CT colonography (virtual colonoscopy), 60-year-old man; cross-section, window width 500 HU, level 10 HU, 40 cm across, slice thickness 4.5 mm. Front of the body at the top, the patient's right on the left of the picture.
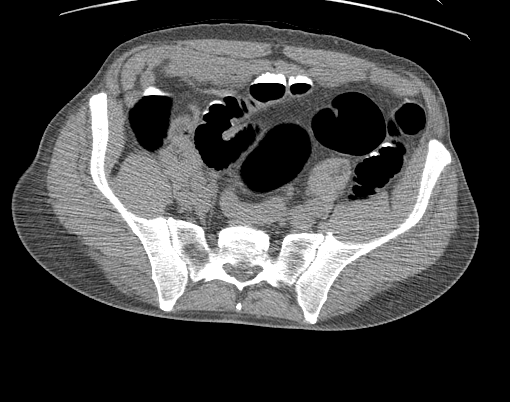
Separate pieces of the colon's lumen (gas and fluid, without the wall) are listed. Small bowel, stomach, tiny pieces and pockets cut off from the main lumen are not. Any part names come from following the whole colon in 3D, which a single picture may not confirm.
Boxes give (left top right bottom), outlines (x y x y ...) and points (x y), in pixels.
Position: prone, as the fluid layers on the front side.
Level: about 5 cm below the iliac crests. The open lumen of the colon shows in 8 places.
Cecum, on the patient's right, at (132 89 167 146): 2.4 cm wide, 10% of it is fluid, tagged bright, near 820 HU, up to 7 mm deep, fluid at (145 89 163 97). Sigmoid colon, on the patient's right, at outline (227 98 235 100 240 113 228 118 229 125 221 131 220 139 223 142 229 142 240 133 244 136 245 132 247 137 249 129 252 137 247 137 246 144 225 165 216 168 204 161 196 146 196 130 199 126 209 123 204 118 211 111 212 102 219 101 227 109 229 107): 2.1 cm wide, gas-filled, no fluid. Rectosigmoid region, near the midline, at (244 128 307 188): 3.3 cm wide, gas only. Sigmoid colon, near the midline, at (251 74 284 100): 1.9 cm wide, about 40% fluid, tagged bright, near 960 HU, up to 9 mm deep, fluid at (253 74 284 85). Sigmoid colon, on the patient's left, at (289 77 310 92): 1.2 cm wide, 60% of it is fluid, contrast-tagged, about 840 HU, up to 8 mm deep, fluid at (289 77 310 86). Sigmoid colon, on the patient's left, at (313 93 384 153): 3.6 cm wide, gas only. Sigmoid-descending junction, on the patient's left, at outline (383 148 392 148 399 151 401 160 398 169 391 176 389 175 383 184 372 186 370 188 372 192 357 193 355 191 356 187 360 189 364 187 361 182 358 182 357 167 363 164 366 159 371 159 374 156 381 157 382 154 379 151): 2.1 cm wide, gas-filled; some tagged residue lies along the wall. Sigmoid colon, on the patient's left, at (396 105 423 132): 2.0 cm wide, filled with gas.